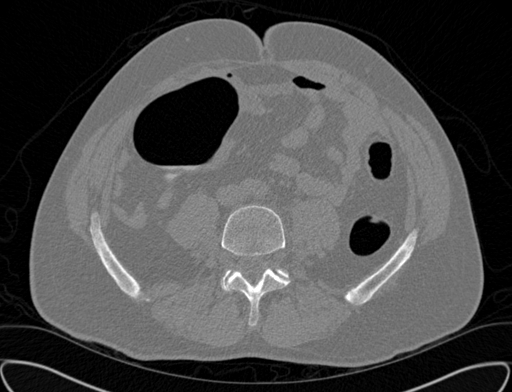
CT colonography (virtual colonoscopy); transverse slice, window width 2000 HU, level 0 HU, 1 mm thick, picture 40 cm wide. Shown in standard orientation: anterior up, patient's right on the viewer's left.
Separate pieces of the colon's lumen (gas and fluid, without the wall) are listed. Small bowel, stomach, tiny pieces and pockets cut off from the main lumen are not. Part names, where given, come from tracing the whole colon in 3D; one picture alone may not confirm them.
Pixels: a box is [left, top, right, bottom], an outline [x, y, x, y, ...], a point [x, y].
Patient supine (lying on the back): fluid settles along the posterior wall.
Level: about 1 cm below the top of the iliac crests. 3 separate pieces of colon lumen.
Cecum, on the patient's right, at [134, 77, 237, 172]: 6.1 cm wide, about 5% fluid, near 200 HU, up to 7 mm deep, fluid at [159, 164, 202, 172]. Sigmoid-descending junction, on the patient's left, at [350, 217, 389, 254]: 2.4 cm wide, gas only. Sigmoid-descending junction, on the patient's left, at [369, 143, 390, 178]: 1.7 cm wide, filled with gas.